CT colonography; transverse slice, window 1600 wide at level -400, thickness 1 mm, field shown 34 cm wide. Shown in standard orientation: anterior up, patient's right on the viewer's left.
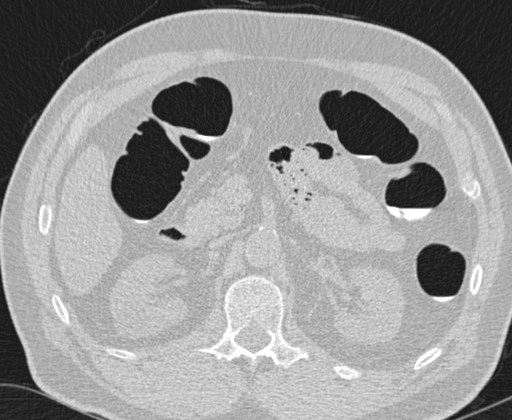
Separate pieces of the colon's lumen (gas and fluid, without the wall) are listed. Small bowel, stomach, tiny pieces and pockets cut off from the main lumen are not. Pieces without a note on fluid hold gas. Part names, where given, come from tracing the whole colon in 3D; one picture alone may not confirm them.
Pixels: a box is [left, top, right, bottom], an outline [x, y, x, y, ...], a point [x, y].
The fluid lies against the posterior wall of the bowel, so the patient is supine.
Height: about 10 cm above the top of the iliac crests. The open lumen of the colon shows in 6 places.
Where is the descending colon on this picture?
On the patient's left, [417, 245, 464, 301], 3.0 cm wide, fluid fills about 5%, tagged bright, near 590 HU, up to 5 mm deep, fluid at [432, 295, 453, 301].
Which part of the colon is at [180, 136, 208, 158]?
Hepatic flexure, 1.1 cm wide.
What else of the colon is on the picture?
Hepatic flexure running into the ascending colon, on the patient's right, outline [150, 119, 162, 128, 188, 164, 186, 170, 180, 171, 183, 179, 179, 190, 163, 209, 150, 218, 137, 218, 125, 212, 116, 200, 112, 178, 116, 163, 128, 154, 129, 141, 134, 134, 143, 134, 138, 127], 4.2 cm wide.
Hepatic flexure, on the patient's right, [152, 78, 231, 140], 3.3 cm wide, under 5% fluid, tagged (660 HU), up to 5 mm deep, fluid at [198, 134, 216, 140].
Transverse colon, on the patient's left, outline [331, 91, 340, 92, 340, 97, 352, 91, 375, 101, 414, 136, 417, 141, 414, 153, 399, 162, 385, 162, 375, 154, 371, 158, 356, 156, 340, 141, 337, 130, 328, 126, 320, 109, 322, 97], 3.6 cm wide.
Transverse colon, on the patient's left, [386, 163, 444, 219], 2.8 cm wide, about 15% fluid, tagged bright, near 1040 HU, up to 10 mm deep, fluid at [388, 205, 431, 219].
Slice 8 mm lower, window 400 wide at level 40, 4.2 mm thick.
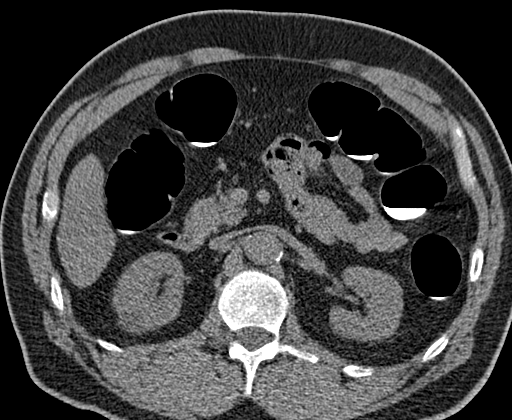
The open lumen of the colon shows in 5 places.
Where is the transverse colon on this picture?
On the patient's right, [157, 75, 234, 146], 4.0 cm wide, under 5% fluid, tagged (950 HU), up to 4 mm deep, fluid at [193, 141, 210, 146]; on the patient's left, outline [337, 83, 375, 98, 376, 115, 388, 110, 398, 116, 418, 137, 416, 152, 423, 152, 422, 157, 405, 166, 383, 170, 376, 163, 381, 156, 379, 151, 367, 159, 349, 156, 340, 142, 344, 128, 340, 126, 333, 135, 324, 133, 310, 108, 312, 94, 320, 86], 2.9 cm wide, a little fluid, tagged (930 HU), up to 5 mm deep, fluid at [349, 153, 373, 159]; on the patient's left, [383, 167, 445, 219], 2.8 cm wide, 15% of it is fluid, contrast-tagged, about 1080 HU, up to 10 mm deep, fluid at [385, 205, 425, 219].
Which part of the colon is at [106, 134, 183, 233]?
Hepatic flexure running into the ascending colon, 3.7 cm wide, under 5% fluid, tagged bright, near 200 HU, up to 4 mm deep, fluid at [121, 228, 134, 233].
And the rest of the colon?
Descending colon, on the patient's left, [413, 237, 459, 298], 3.0 cm wide.
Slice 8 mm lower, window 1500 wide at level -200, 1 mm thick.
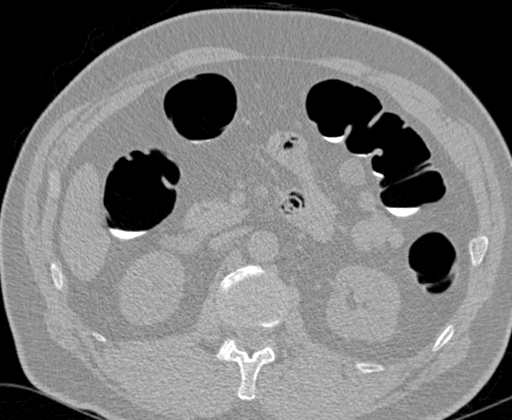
4 separate pieces of colon lumen.
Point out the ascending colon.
On the patient's right, [104, 150, 178, 238], 4.1 cm wide, 5% of it is fluid, tagged bright, near 900 HU, up to 8 mm deep, fluid at [110, 227, 145, 238].
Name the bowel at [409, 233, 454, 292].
Descending colon, 2.8 cm wide.
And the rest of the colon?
Transverse colon near the hepatic flexure, on the patient's right, [164, 74, 235, 143], 3.8 cm wide, under 5% fluid, up to 3 mm deep, fluid at [192, 139, 208, 143].
Transverse colon, on the patient's left, outline [327, 80, 361, 88, 378, 100, 381, 108, 367, 122, 368, 128, 384, 113, 390, 113, 403, 122, 402, 129, 415, 132, 429, 156, 414, 169, 426, 165, 397, 182, 436, 172, 444, 187, 439, 198, 420, 203, 417, 210, 403, 216, 386, 208, 381, 193, 389, 185, 382, 186, 385, 176, 372, 165, 373, 157, 382, 156, 383, 149, 375, 147, 366, 156, 359, 156, 346, 143, 352, 124, 348, 123, 342, 134, 328, 136, 309, 117, 307, 96, 313, 86], 3.2 cm wide, a little fluid, tagged (1070 HU), up to 7 mm deep, fluid at [386, 206, 418, 216].